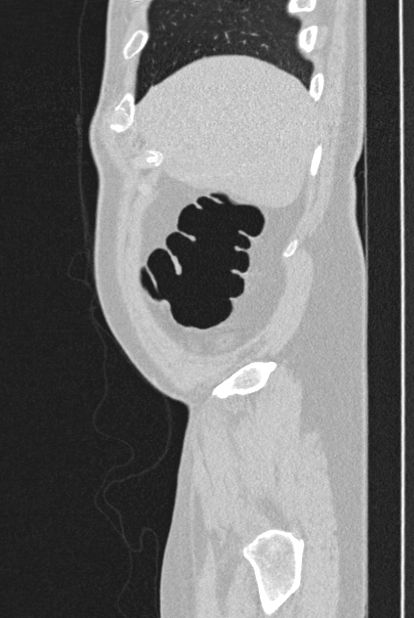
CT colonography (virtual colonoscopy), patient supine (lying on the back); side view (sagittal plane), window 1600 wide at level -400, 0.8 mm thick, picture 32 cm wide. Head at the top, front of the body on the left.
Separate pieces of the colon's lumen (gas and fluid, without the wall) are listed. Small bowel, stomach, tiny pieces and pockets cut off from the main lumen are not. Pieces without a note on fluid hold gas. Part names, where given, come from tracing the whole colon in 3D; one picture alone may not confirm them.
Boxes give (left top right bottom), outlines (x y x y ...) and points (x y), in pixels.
The plane lies 13 cm right of the midline. The open lumen of the colon shows in one place.
1. Ascending colon near the cecum: outline (212 194 224 195 235 206 256 208 263 223 256 235 237 230 248 239 249 246 235 245 233 249 246 253 248 265 244 271 229 270 242 278 243 287 241 293 228 298 228 315 206 327 185 325 174 317 167 299 152 297 144 287 142 270 157 292 158 284 148 260 160 249 169 256 174 272 182 273 178 257 167 245 167 237 178 232 195 241 193 234 178 228 180 214 190 205 202 210 197 202 202 196 217 204 224 203); 4.6 cm wide.